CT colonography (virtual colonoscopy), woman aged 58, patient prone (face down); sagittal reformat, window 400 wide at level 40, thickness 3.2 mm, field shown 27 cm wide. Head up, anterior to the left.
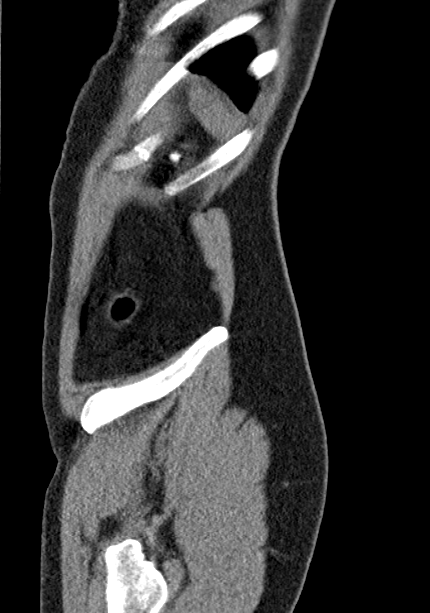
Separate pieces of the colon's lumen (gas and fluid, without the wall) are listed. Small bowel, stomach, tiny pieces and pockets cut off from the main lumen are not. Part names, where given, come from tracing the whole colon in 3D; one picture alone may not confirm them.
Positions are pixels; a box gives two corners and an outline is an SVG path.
The plane lies 12 cm left of the midline. The open lumen of the colon shows in one place.
1. Transverse colon: x1=117 y1=302 x2=129 y2=314; 0.6 cm wide; no fluid.